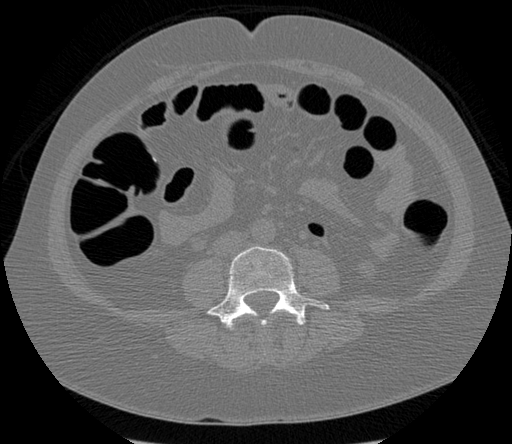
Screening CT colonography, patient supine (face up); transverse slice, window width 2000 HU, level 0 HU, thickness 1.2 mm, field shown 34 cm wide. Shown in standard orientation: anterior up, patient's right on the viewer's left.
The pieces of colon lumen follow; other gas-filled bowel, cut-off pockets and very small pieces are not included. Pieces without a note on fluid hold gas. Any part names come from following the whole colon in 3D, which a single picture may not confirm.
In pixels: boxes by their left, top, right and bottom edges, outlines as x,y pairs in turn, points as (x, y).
The slice lies about 3 cm above the iliac crests. The open lumen of the colon shows in 5 places.
Ascending colon, on the patient's right, at (l=71, t=179, r=126, b=233): 2.8 cm wide. Ascending colon, on the patient's right, at outline (137,216,145,218,152,228,152,239,141,252,111,264,102,265,88,258,80,247,82,242,119,227,129,218): 2.2 cm wide. Ascending colon near the cecum, on the patient's right, at outline (121,133,135,136,157,168,154,187,149,191,143,192,140,187,136,193,133,183,126,190,100,177,83,174,83,169,89,163,104,163,93,156,99,144): 3.0 cm wide. Sigmoid colon, near the midline, at (l=229, t=120, r=252, b=148): 1.4 cm wide. Descending colon, on the patient's left, at (l=404, t=200, r=446, b=241): 2.2 cm wide.
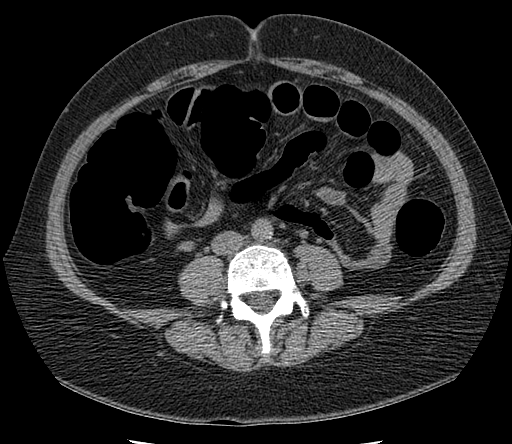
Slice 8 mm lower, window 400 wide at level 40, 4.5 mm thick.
The open lumen of the colon shows in 3 places.
Ascending colon near the cecum, on the patient's right, at outline (133,116,147,117,155,124,173,153,172,170,154,203,134,203,132,193,126,193,126,210,142,219,137,246,115,260,99,262,78,246,71,195,75,185,89,186,79,175,84,166,91,164,92,148,109,131,127,136,122,123): 4.1 cm wide. Sigmoid colon, near the midline, at (l=204, t=88, r=268, b=174): 3.4 cm wide. Descending colon, on the patient's left, at (l=397, t=201, r=442, b=254): 2.9 cm wide.
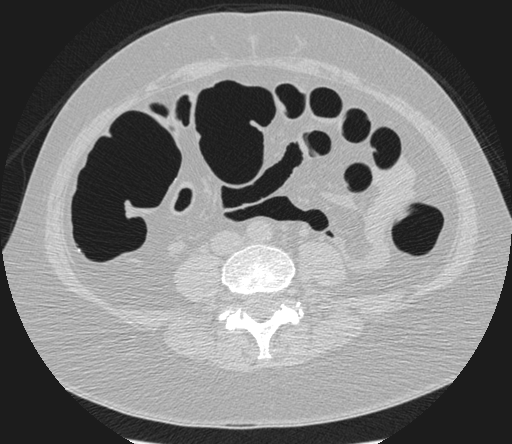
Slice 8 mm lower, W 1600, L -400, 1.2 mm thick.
4 separate pieces of colon lumen.
Ascending colon near the cecum, on the patient's right, at outline (130,111,149,116,170,135,179,151,180,163,157,205,135,206,127,198,123,202,124,216,139,217,145,224,142,243,109,259,93,260,74,238,72,201,79,174,96,142,101,137,111,138,112,124): 5.0 cm wide. Cecum, on the patient's right, at (l=151, t=104, r=166, b=115): 0.5 cm wide. Sigmoid colon, near the midline, at (l=195, t=81, r=274, b=183): 3.8 cm wide. Descending colon, on the patient's left, at (l=392, t=204, r=443, b=254): 2.6 cm wide.